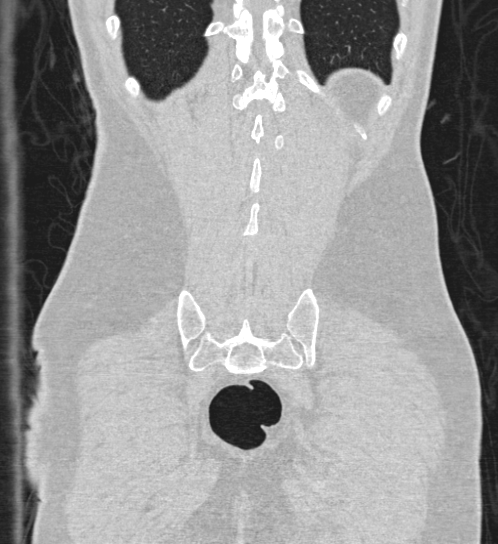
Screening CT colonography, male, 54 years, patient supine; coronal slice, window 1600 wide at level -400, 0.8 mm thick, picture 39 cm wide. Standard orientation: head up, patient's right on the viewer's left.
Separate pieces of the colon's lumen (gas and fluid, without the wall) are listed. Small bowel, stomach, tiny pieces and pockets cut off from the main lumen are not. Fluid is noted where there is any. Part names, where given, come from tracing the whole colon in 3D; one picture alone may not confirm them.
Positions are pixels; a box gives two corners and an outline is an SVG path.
The open lumen of the colon shows in one place.
1. Loop of colon, near the midline: x1=209 y1=380 x2=280 y2=449; 4.2 cm wide.